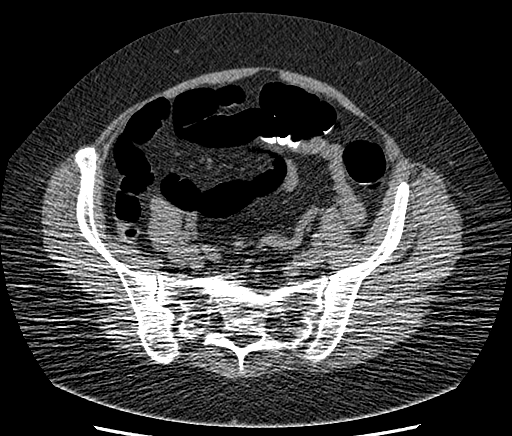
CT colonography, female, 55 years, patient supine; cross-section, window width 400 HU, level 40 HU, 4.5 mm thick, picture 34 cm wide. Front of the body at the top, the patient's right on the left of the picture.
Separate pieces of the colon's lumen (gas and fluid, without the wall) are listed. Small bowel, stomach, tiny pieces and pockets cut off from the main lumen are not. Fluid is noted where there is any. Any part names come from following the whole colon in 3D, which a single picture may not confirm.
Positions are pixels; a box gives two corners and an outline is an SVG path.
Level: about 6 cm below the iliac crests. Colon lumen: 2 pieces.
| Part | Side | Place | Width | Content |
| --- | --- | --- | --- | --- |
| transverse colon | on the patient's left | x1=261 y1=84 x2=334 y2=143 | 2.6 cm | 5% of it is fluid, tagged bright, near 950 HU, up to 7 mm deep, fluid at x1=264 y1=133 x2=293 y2=143 |
| sigmoid-descending junction | on the patient's left | x1=344 y1=142 x2=384 y2=181 | 2.2 cm | gas |